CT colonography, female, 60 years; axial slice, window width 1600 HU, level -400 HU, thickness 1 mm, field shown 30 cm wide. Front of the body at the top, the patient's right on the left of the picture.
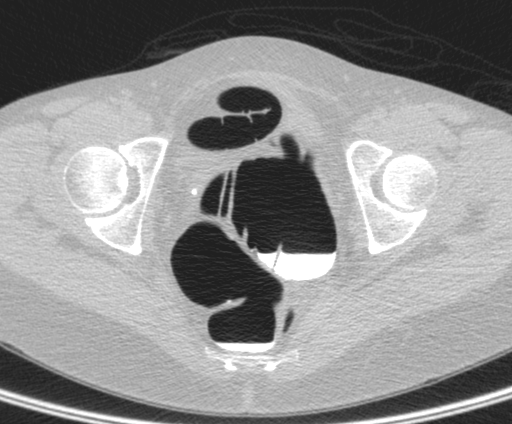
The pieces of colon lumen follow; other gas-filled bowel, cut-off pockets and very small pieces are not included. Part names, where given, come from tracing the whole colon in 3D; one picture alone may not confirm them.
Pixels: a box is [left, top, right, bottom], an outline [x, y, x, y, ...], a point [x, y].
Position: supine (lying on the back), as the fluid layers on the back side.
Level: about 12 cm below the iliac crests. Colon lumen: 4 pieces.
Rectum near the sigmoid colon, near the midline, at outline [201, 223, 217, 227, 261, 269, 259, 272, 268, 273, 279, 284, 278, 299, 271, 303, 274, 322, 273, 344, 269, 349, 227, 349, 219, 346, 210, 333, 211, 317, 242, 306, 246, 296, 206, 305, 192, 300, 178, 282, 171, 260, 173, 249, 188, 229]: 4.0 cm wide, fluid fills about 5%, tagged (850 HU), up to 8 mm deep, fluid at [216, 339, 273, 352]. Ascending colon, near the midline, at outline [220, 176, 222, 180, 218, 195, 218, 204, 216, 212, 207, 212, 203, 209, 202, 206, 202, 200, 205, 191, 210, 186, 211, 183]: 1.0 cm wide, filled with gas. Ascending colon, near the midline, at [222, 174, 230, 215]: 0.3 cm wide, no fluid. Stretch from the ascending colon to the cecum, near the midline, at [232, 138, 335, 279]: 4.8 cm wide, 20% of it is fluid, tagged (910 HU), up to 20 mm deep, fluid at [258, 245, 335, 279].
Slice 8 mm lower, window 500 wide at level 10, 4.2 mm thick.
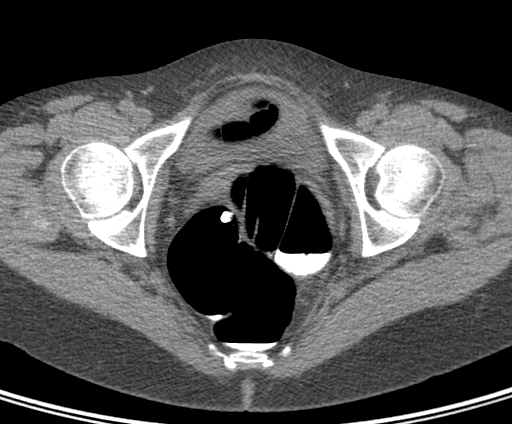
The open lumen of the colon shows in 3 places.
Rectum near the sigmoid colon, near the midline, at outline [215, 208, 222, 210, 220, 222, 230, 223, 234, 230, 237, 247, 245, 245, 260, 254, 292, 284, 288, 321, 275, 344, 268, 348, 245, 350, 225, 344, 215, 328, 232, 318, 234, 311, 227, 309, 217, 318, 209, 317, 186, 299, 171, 274, 169, 253, 176, 237, 194, 217]: 4.2 cm wide, fluid fills about 5%, tagged (720 HU), up to 7 mm deep, fluid at [208, 313, 220, 318] and [223, 339, 276, 350]. Ascending colon, near the midline, at [248, 170, 293, 249]: 2.2 cm wide, filled with gas. Stretch from the ascending colon to the cecum, on the patient's left, at outline [300, 190, 317, 207, 327, 236, 328, 256, 315, 271, 297, 274, 281, 265, 276, 258, 276, 250, 283, 245]: 2.7 cm wide, fluid fills about 35%, tagged bright, near 830 HU, up to 16 mm deep, fluid at [276, 248, 328, 274].
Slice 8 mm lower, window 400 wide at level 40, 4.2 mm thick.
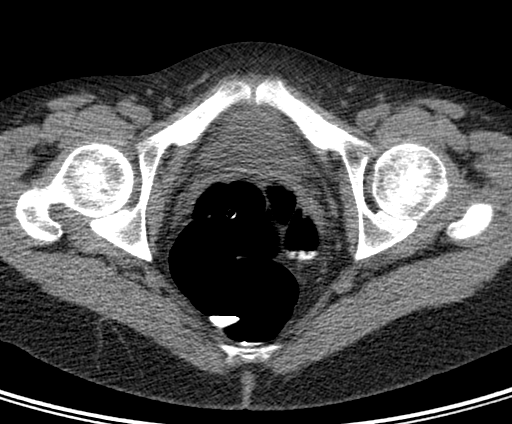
Colon lumen: one piece.
Rectum near the sigmoid colon, near the midline, at outline [235, 186, 250, 188, 258, 195, 261, 208, 255, 219, 264, 218, 272, 249, 257, 253, 239, 248, 233, 263, 278, 265, 287, 271, 296, 287, 287, 317, 270, 336, 259, 340, 260, 344, 240, 343, 228, 330, 242, 321, 239, 317, 224, 325, 214, 323, 181, 288, 172, 272, 172, 251, 182, 233, 190, 226, 212, 221, 218, 213, 208, 210, 196, 214, 201, 199, 211, 189, 224, 188, 229, 192]: 3.7 cm wide, a little fluid, tagged bright, near 1300 HU, up to 8 mm deep, fluid at [208, 313, 240, 325] and [237, 339, 258, 344].